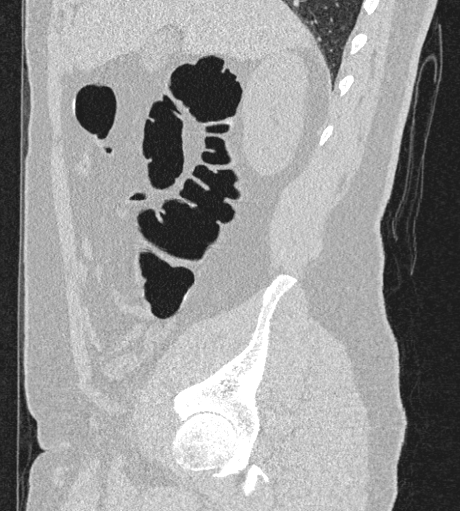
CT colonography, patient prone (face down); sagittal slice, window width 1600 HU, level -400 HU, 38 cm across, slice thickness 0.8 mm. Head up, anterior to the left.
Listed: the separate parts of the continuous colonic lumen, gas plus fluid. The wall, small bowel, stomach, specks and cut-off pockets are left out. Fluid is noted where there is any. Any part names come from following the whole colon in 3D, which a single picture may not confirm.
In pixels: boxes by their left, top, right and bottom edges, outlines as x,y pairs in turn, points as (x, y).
The plane lies 8 cm right of the midline. 7 separate pieces of colon lumen.
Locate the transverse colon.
(l=76, t=85, r=115, b=138), 3.3 cm wide, gas, with bright residue at its wall; (l=143, t=96, r=183, b=188), 3.0 cm wide.
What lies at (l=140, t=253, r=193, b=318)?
Cecum, 3.3 cm wide.
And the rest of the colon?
Ascending colon, outline (198,165,214,174,218,170,231,170,235,176,232,185,238,194,235,198,223,197,222,202,234,212,232,217,223,222,215,220,218,225,215,239,206,243,200,258,192,259,171,254,146,238,138,216,151,210,162,224,160,213,166,213,163,206,170,200,191,209,197,207,180,192,187,180,205,191,210,189,193,174), 4.0 cm wide.
Right colic (hepatic) flexure, (l=170, t=56, r=241, b=122), 4.1 cm wide.
Ascending colon near the right colic (hepatic) flexure, (l=202, t=137, r=229, b=163), 1.1 cm wide.
Ascending colon near the right colic (hepatic) flexure, (l=207, t=125, r=228, b=132), 0.6 cm wide.